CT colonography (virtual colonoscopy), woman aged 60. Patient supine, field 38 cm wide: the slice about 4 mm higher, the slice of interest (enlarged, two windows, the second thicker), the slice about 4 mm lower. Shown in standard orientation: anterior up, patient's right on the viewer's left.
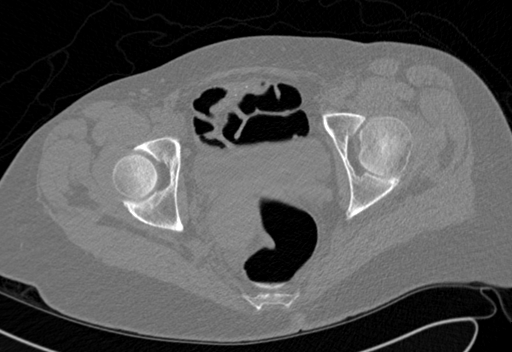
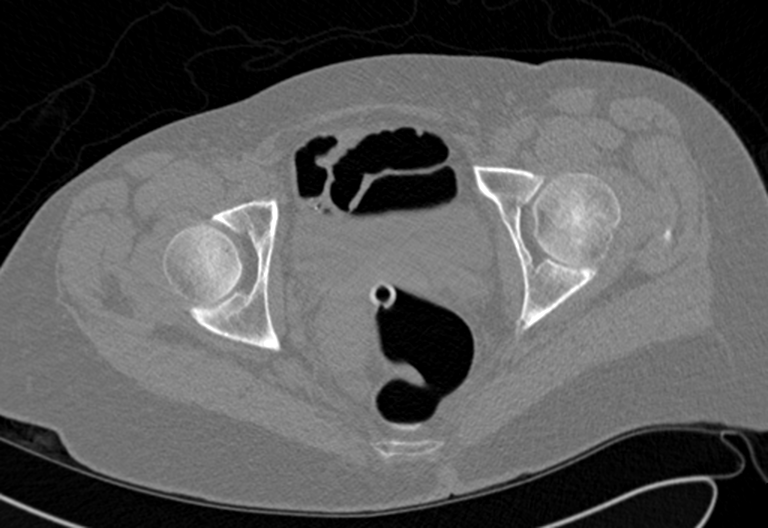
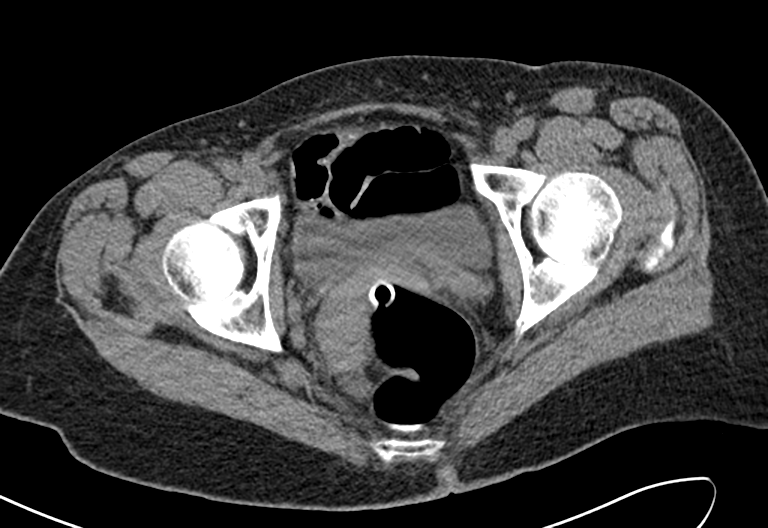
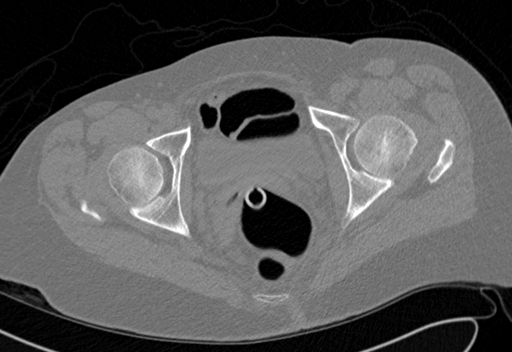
The slice lies about 15 cm below the top of the iliac crests.
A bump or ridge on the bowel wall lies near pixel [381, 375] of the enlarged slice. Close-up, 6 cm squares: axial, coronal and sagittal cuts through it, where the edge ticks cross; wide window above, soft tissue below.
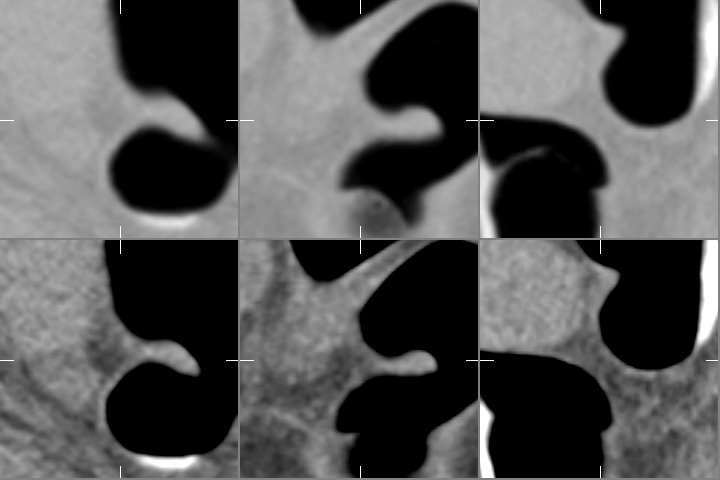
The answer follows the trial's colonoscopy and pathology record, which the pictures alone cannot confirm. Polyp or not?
Likely a fold or residue; no polyp is recorded here or elsewhere in this colon.